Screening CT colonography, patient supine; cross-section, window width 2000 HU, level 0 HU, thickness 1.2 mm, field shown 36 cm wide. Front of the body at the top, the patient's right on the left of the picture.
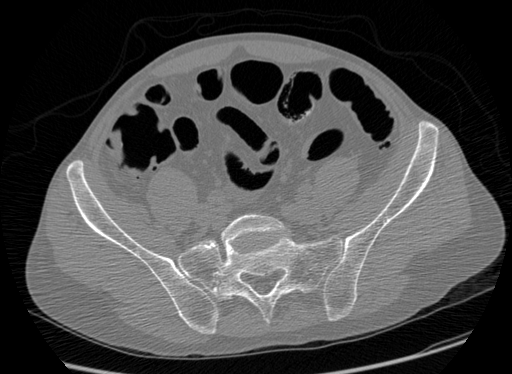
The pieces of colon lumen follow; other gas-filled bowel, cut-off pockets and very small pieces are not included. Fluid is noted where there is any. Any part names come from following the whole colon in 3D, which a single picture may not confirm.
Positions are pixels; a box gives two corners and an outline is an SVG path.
Height: about 5 cm below the iliac crests. 4 separate pieces of colon lumen.
1. Cecum, on the patient's right: outline M140 104L153 110L157 118L155 124L157 131L161 133L168 130L175 148L159 162L157 156L153 154L144 168L130 166L124 161L126 155L122 131L119 127L113 129L121 116H136L140 111L137 109Z; 2.6 cm wide.
2. Sigmoid colon, near the midline: x1=231 y1=61 x2=282 y2=103; 2.8 cm wide.
3. Sigmoid colon, on the patient's left: outline M299 72H309L319 78L321 87L320 96L316 98L309 92L307 96L310 103L309 107L297 115L295 113L290 115L289 112L284 115L279 110V98L284 87L290 82L287 94L281 102L282 107L287 109L288 104L286 102L289 101L294 78Z; 1.5 cm wide.
4. Sigmoid colon near the descending colon, on the patient's left: outline M342 68L359 76L363 84L369 88L376 99L380 100L384 110L388 112L387 116L392 119V124L384 138L375 140L372 137L373 134L364 129L357 113L352 109L353 102L342 100L332 92L331 73Z; 2.1 cm wide.
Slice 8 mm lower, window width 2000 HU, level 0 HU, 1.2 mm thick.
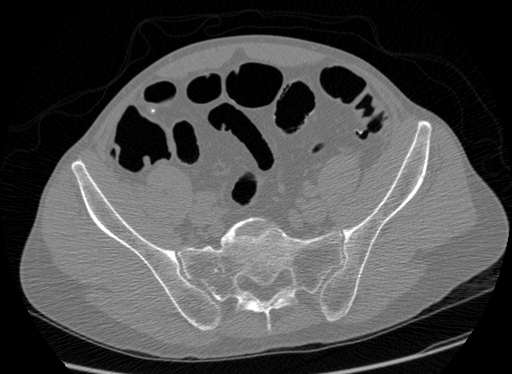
The open lumen of the colon shows in 6 places.
1. Cecum, on the patient's right: outline M129 106L134 107L141 117L156 124L162 130L167 151L170 154L168 158L161 157L152 163L150 156L145 154L141 157V167L135 171L119 162L121 147L115 141L118 123Z; 2.7 cm wide.
2. Sigmoid colon, near the midline: x1=226 y1=63 x2=282 y2=106; 3.0 cm wide.
3. Sigmoid colon, on the patient's left: outline M296 82L303 83L309 89L313 95L314 104L307 114H304L302 121L296 126L295 130L288 132L276 123L275 114L277 102L282 98L281 96H284L292 84Z; 2.1 cm wide.
4. Sigmoid colon, on the patient's left: x1=320 y1=67 x2=365 y2=102; 2.1 cm wide.
5. Sigmoid colon, on the patient's left: x1=356 y1=95 x2=372 y2=115; 0.7 cm wide.
6. Sigmoid colon near the descending colon, on the patient's left: x1=360 y1=119 x2=380 y2=138; 0.7 cm wide.
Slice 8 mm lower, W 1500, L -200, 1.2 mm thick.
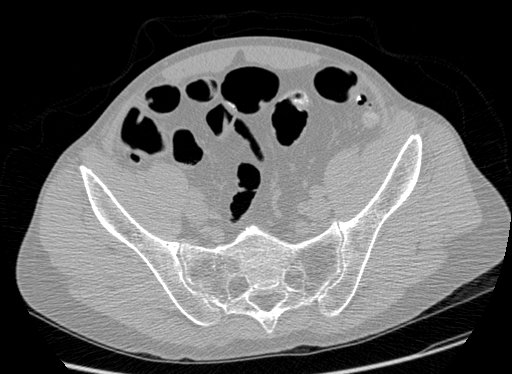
4 separate pieces of colon lumen.
1. Cecum, on the patient's right: outline M132 108L138 111L135 119L136 124H139L145 117L151 120L160 136V149L149 153L141 148L132 147L122 138L124 121Z; 1.8 cm wide.
2. Sigmoid colon, near the midline: x1=221 y1=67 x2=278 y2=112; 2.8 cm wide.
3. Sigmoid colon, on the patient's left: x1=272 y1=100 x2=306 y2=145; 2.1 cm wide.
4. Sigmoid colon, on the patient's left: x1=314 y1=67 x2=356 y2=101; 2.2 cm wide.